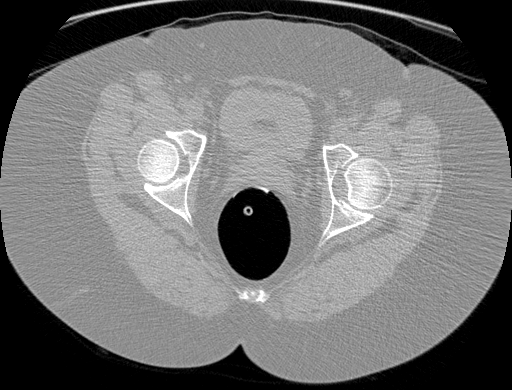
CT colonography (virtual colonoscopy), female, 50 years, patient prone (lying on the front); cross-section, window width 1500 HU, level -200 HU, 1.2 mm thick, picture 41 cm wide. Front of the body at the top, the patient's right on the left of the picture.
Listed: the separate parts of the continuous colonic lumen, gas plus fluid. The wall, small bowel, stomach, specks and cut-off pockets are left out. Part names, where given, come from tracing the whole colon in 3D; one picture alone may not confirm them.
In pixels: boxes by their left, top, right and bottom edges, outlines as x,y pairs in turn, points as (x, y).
Level: about 13 cm below the top of the iliac crests. Colon lumen: one piece.
Rectum, near the midline, at (l=218, t=187, r=289, b=279): 5.6 cm wide, gas-filled, no fluid.
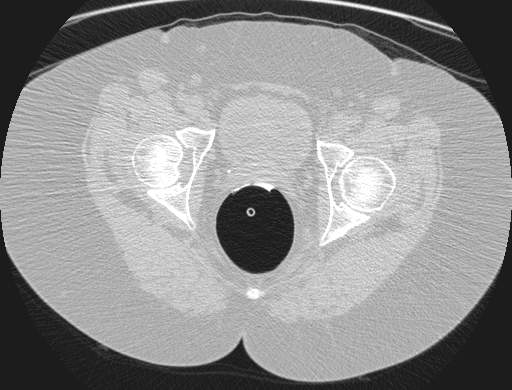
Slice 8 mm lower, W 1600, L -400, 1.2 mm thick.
The open lumen of the colon shows in one place.
Rectum, near the midline, at (l=217, t=182, r=293, b=272): 6.0 cm wide, a little fluid, tagged (520 HU), fluid at (l=250, t=182, r=275, b=192).
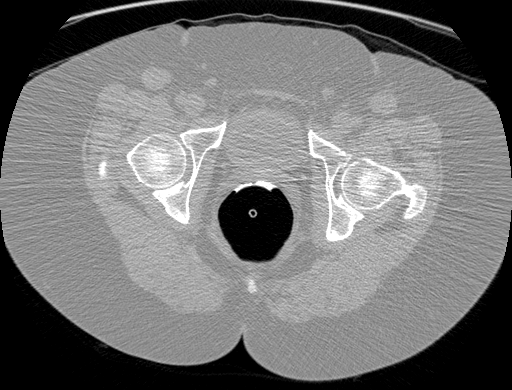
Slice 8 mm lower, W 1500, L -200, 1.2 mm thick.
Colon lumen: one piece.
Rectum, near the midline, at (l=219, t=181, r=292, b=260): 5.6 cm wide, about 5% fluid, contrast-tagged, about 640 HU, fluid at (l=234, t=181, r=277, b=193).